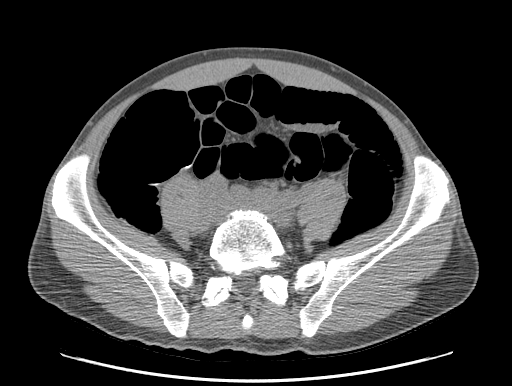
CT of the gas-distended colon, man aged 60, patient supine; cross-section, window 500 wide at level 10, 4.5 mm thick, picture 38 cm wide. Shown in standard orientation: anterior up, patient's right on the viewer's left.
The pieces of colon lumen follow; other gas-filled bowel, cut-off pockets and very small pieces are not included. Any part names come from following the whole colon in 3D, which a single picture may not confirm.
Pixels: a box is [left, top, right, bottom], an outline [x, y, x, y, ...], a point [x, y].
Height: about 4 cm below the iliac crests. Colon lumen: 2 pieces.
Cecum near the ascending colon, on the patient's right, at outline [158, 91, 184, 93, 193, 115, 190, 122, 197, 124, 198, 145, 188, 164, 165, 179, 145, 183, 155, 188, 153, 205, 160, 218, 158, 229, 149, 230, 131, 222, 123, 211, 119, 216, 116, 214, 101, 191, 99, 179, 101, 159, 120, 120, 127, 119, 128, 110, 138, 100]: 5.3 cm wide, no fluid. Junction of the sigmoid and descending colon, on the patient's left, at outline [357, 151, 374, 156, 383, 165, 392, 184, 391, 204, 389, 211, 379, 222, 335, 240, 334, 235, 344, 225, 342, 217, 349, 200, 355, 199, 349, 191, 349, 176, 352, 158]: 2.9 cm wide, gas-filled, no fluid.